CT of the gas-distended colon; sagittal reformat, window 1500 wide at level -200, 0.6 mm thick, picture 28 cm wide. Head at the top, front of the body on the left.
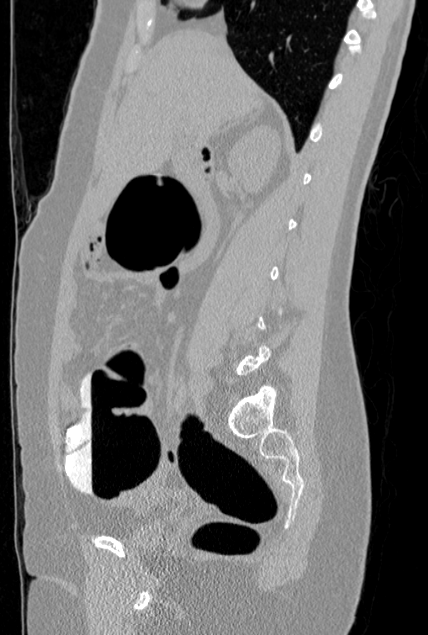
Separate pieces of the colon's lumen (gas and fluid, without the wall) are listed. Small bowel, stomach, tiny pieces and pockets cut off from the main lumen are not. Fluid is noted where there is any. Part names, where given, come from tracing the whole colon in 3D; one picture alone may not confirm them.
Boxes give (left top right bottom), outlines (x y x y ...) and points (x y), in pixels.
Patient prone: fluid settles along the anterior wall.
The plane lies 3 cm right of the midline. 4 separate pieces of colon lumen.
| Part | Place | Width | Content |
| --- | --- | --- | --- |
| cecum near the ascending colon | (65 351 159 498) | 5.1 cm | about 25% fluid, tagged bright, near 500 HU, up to 19 mm deep, fluid at (65 375 94 495) |
| transverse colon near the hepatic flexure | (106 175 200 270) | 5.2 cm | gas |
| rectum near the sigmoid colon | outline (190 416 201 422 202 432 240 456 261 477 276 506 271 518 249 522 222 512 216 503 204 500 188 484 178 455 182 425) | 3.5 cm | gas |
| rectum | (192 523 259 554) | 2.0 cm | gas |